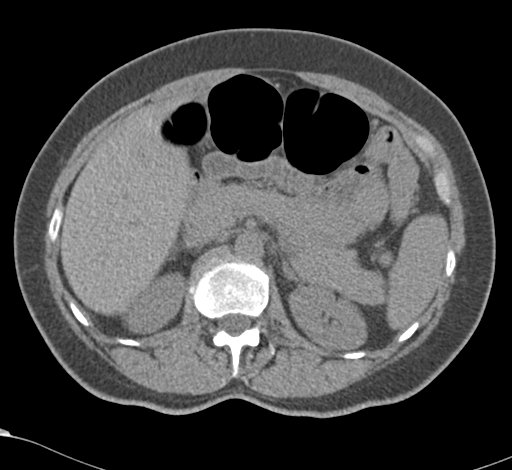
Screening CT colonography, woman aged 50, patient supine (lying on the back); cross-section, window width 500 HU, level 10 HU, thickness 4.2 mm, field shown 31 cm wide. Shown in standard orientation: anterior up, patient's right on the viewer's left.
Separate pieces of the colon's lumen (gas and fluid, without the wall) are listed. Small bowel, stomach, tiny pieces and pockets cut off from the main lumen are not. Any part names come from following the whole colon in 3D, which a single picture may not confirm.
Pixels: a box is [left, top, right, bottom], an outline [x, y, x, y, ...], a point [x, y].
The slice lies about 10 cm above the top of the iliac crests. The open lumen of the colon shows in 3 places.
1. Loop of colon, on the patient's right: [174, 107, 203, 139]; 1.7 cm wide; gas-filled, no fluid.
2. Loop of colon, near the midline: [209, 76, 281, 159]; 4.0 cm wide; gas only.
3. Loop of colon, on the patient's left: [284, 91, 367, 173]; 3.3 cm wide; filled with gas.